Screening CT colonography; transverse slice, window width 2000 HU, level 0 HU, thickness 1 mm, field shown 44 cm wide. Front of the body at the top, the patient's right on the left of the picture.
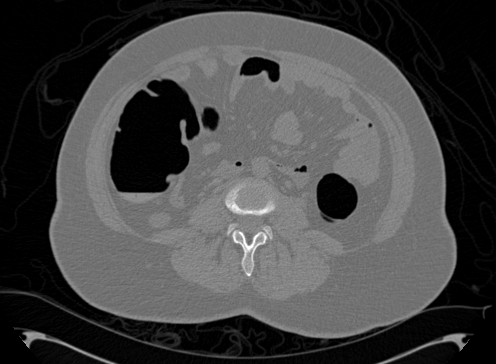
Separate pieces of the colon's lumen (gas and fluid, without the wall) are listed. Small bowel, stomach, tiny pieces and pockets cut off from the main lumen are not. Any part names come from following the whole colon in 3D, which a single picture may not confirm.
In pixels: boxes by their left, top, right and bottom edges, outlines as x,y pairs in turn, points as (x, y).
Patient supine: fluid settles along the posterior wall.
The slice lies about 3 cm above the iliac crests. 3 separate pieces of colon lumen.
Ascending colon near the cecum, on the patient's right, at (l=111, t=80, r=198, b=200): 5.7 cm wide, 5% of it is fluid, near 100 HU, up to 9 mm deep, fluid at (l=119, t=191, r=161, b=200). Cecum-ascending junction, on the patient's right, at (l=202, t=108, r=217, b=128): 1.2 cm wide, gas-filled, no fluid. Descending colon, on the patient's left, at (l=317, t=174, r=356, b=218): 3.4 cm wide, gas-filled, no fluid.